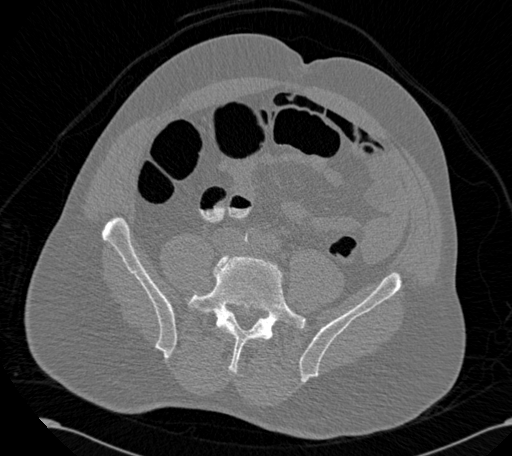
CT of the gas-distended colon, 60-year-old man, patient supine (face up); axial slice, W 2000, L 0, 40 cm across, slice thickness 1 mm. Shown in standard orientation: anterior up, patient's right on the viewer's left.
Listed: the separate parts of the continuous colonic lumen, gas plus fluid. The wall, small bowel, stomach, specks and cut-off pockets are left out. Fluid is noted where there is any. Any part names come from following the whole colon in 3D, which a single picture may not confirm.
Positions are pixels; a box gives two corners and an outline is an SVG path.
The slice lies about 3 cm below the iliac crests. The open lumen of the colon shows in 5 places.
| Part | Side | Place | Width |
| --- | --- | --- | --- |
| colonic loop | on the patient's right | x1=138 y1=161 x2=173 y2=202 | 2.3 cm |
| colonic loop | on the patient's right | x1=151 y1=120 x2=201 y2=179 | 3.5 cm |
| colonic loop | near the midline | x1=215 y1=103 x2=263 y2=157 | 3.3 cm |
| colonic loop | on the patient's left | x1=274 y1=109 x2=339 y2=156 | 2.8 cm |
| colonic loop | on the patient's left | outline M344 237L351 238L355 243L354 246L350 249L349 253L345 256L338 251L331 252L330 248L332 245L337 243L340 239Z | 1.1 cm |